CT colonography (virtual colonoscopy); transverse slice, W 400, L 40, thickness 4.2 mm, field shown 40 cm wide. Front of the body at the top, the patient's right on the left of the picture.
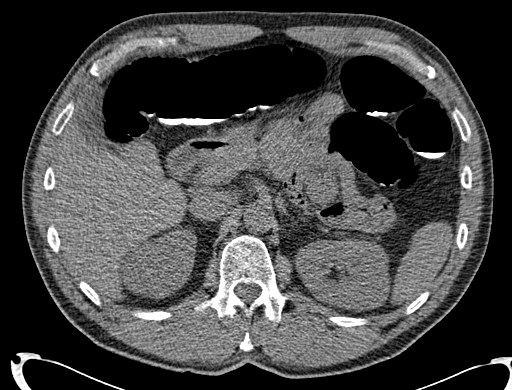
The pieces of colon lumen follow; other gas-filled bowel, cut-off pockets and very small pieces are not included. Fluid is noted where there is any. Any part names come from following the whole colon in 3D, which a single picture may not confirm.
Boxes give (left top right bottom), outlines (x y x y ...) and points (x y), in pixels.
The fluid lies against the posterior wall of the bowel, so the patient is supine (lying on the back).
Level: about 11 cm above the iliac crests. 5 separate pieces of colon lumen.
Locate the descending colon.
On the patient's left, outline (355 114 375 119 393 130 410 154 410 167 406 172 387 184 359 168 343 154 334 132 342 120), 3.9 cm wide.
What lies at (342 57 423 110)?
Transverse colon, 3.9 cm wide, gas, with bright residue at its wall.
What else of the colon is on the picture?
Transverse colon running into the hepatic flexure, across the midline, outline (275 46 287 49 294 66 296 50 318 58 321 66 315 81 265 107 257 102 223 116 220 121 168 123 160 120 155 107 151 112 138 108 135 111 144 119 146 128 134 135 108 120 108 92 117 76 135 63 160 59 184 60 190 65 222 54), 4.8 cm wide, a little fluid, tagged (790 HU), up to 5 mm deep, fluid at (160 117 222 123).
Hepatic flexure, on the patient's right, (109 127 127 139), 0.4 cm wide.
Transverse colon, on the patient's left, outline (425 100 433 101 436 104 430 109 446 117 450 131 449 144 443 153 436 157 418 153 412 143 410 126 402 131 398 128 401 116), 3.0 cm wide, 5% of it is fluid, contrast-tagged, about 820 HU, up to 5 mm deep, fluid at (418 151 443 157).